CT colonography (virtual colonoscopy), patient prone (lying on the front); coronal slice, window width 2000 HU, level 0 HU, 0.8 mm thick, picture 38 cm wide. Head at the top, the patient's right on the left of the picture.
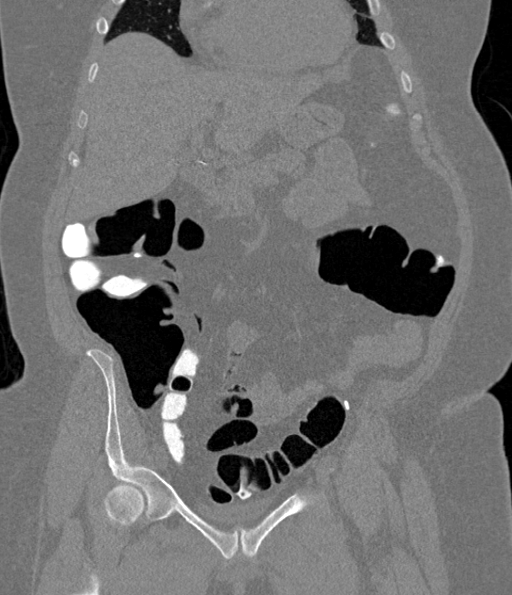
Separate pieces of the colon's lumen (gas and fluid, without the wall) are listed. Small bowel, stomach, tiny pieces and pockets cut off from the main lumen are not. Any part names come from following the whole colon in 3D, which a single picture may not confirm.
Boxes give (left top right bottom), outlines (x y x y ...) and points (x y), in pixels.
11 separate pieces of colon lumen.
| Part | Side | Place | Width | Content |
| --- | --- | --- | --- | --- |
| hepatic flexure | on the patient's right | (62 223 88 258) | 1.9 cm | fluid-filled, almost no gas, tagged bright, near 1140 HU |
| ascending colon near the hepatic flexure | on the patient's right | (70 260 100 290) | 2.1 cm | filled with fluid, tagged bright, near 1140 HU |
| cecum | on the patient's right | outline (151 286 161 289 170 303 161 310 172 317 163 318 158 324 176 325 183 340 167 371 165 384 158 382 152 390 154 396 159 396 143 407 133 397 121 355 111 342 92 330 77 302 82 294 97 289 110 299 130 300) | 4.1 cm | gas-filled; some tagged residue lies along the wall |
| transverse colon running into the hepatic flexure | on the patient's right | (95 199 174 255) | 2.7 cm | gas only |
| ascending colon running into the cecum | on the patient's right | outline (121 277 140 278 145 283 145 285 127 295 115 295 104 289 105 287 111 286 118 282) | 1.3 cm | fluid-filled, almost no gas, contrast-tagged, about 1050 HU |
| transverse colon near the hepatic flexure | on the patient's right | (178 219 203 249) | 1.8 cm | gas-filled, no fluid |
| sigmoid colon | near the midline | outline (223 455 237 455 241 457 242 459 245 460 248 459 250 460 253 466 256 465 256 460 259 459 263 461 267 472 267 476 269 478 269 486 266 488 263 488 258 483 259 479 253 475 251 476 251 479 249 480 251 479 250 478 251 470 250 467 246 463 245 464 243 460 239 461 241 465 239 466 238 469 238 478 236 480 236 482 232 485 228 485 219 475 218 471 219 461) | 1.6 cm | no fluid |
| sigmoid colon | near the midline | outline (275 452 277 452 281 456 281 459 286 463 288 468 286 474 283 474 277 466 275 467 277 477 279 479 279 481 277 482 273 474 273 469 266 456 274 466 277 466 277 463 274 461) | 0.7 cm | gas-filled, no fluid |
| sigmoid colon | near the midline | outline (291 435 297 435 306 444 312 446 315 449 309 458 307 458 300 465 296 466 291 462 288 458 288 455 281 448 285 439) | 1.7 cm | gas-filled, no fluid |
| sigmoid colon | on the patient's left | outline (325 398 336 400 344 411 344 417 336 435 328 443 320 447 301 432 300 428 301 422 307 422 308 415) | 2.5 cm | gas-filled; some tagged residue lies along the wall |
| transverse colon | on the patient's left | outline (370 226 369 239 377 227 386 226 405 241 408 251 401 261 402 268 413 252 423 250 434 258 430 273 444 267 453 269 452 285 435 315 393 311 352 290 347 283 330 283 320 275 321 240 346 230 363 232) | 4.2 cm | gas-filled; some tagged residue lies along the wall |